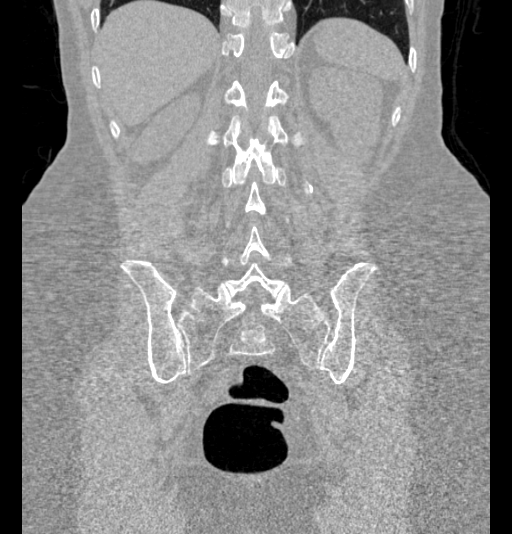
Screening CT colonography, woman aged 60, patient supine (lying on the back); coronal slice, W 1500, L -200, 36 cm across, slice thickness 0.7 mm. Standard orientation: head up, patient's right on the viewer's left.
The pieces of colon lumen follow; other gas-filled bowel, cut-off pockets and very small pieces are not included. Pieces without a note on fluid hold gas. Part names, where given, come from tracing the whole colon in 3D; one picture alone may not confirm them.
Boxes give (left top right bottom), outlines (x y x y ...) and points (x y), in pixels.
Colon lumen: 2 pieces.
1. Rectum, near the midline: (203 404 286 472); 4.6 cm wide.
2. Upper rectum or lowest sigmoid colon, near the midline: outline (255 365 268 370 281 381 287 389 286 399 284 400 283 398 281 402 277 402 262 398 261 396 256 396 255 398 254 396 253 398 234 398 230 394 229 391 231 388 234 386 239 387 243 384 244 370); 2.1 cm wide.